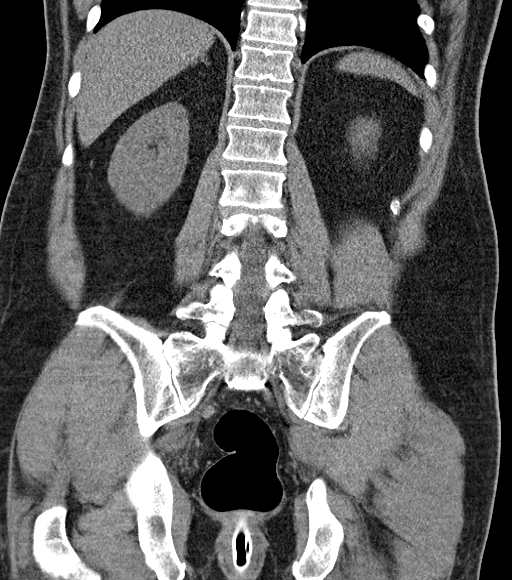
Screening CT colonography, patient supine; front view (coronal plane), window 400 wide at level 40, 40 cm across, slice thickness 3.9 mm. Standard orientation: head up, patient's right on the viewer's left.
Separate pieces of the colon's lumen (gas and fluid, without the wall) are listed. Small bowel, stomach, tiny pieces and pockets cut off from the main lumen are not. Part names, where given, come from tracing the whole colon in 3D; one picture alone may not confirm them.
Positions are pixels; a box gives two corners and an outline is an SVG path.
One piece of colon lumen.
1. Rectum near the sigmoid colon, near the midline: x1=202 y1=412 x2=280 y2=509; 4.3 cm wide; no fluid.